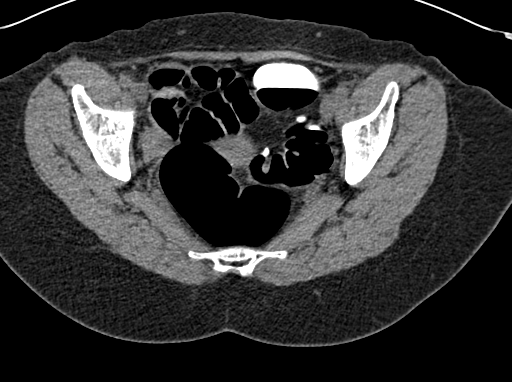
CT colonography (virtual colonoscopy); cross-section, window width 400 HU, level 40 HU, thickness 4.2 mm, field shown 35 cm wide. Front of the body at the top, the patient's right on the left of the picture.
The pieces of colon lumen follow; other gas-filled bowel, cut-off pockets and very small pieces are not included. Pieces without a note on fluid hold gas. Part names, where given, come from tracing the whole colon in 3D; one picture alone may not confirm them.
In pixels: boxes by their left, top, right and bottom edges, outlines as x,y pairs in turn, points as (x, y).
Position: prone (lying on the front), as the fluid layers on the front side.
Height: about 11 cm below the iliac crests. Colon lumen: 3 pieces.
1. Rectum near the sigmoid colon: outline (185,145,206,148,227,164,229,170,224,175,236,185,236,200,249,188,280,195,286,206,275,229,256,243,216,243,203,235,176,207,161,180,168,154); 4.2 cm wide.
2. Sigmoid colon, near the midline: outline (301,117,308,125,317,126,320,129,319,132,325,135,323,140,311,140,315,147,328,148,331,161,325,171,313,172,311,179,298,183,286,182,280,177,259,178,254,173,254,161,258,157,261,158,258,164,259,172,266,177,271,172,276,157,280,158,284,169,288,171,291,166,287,153,294,158,301,155,297,148,288,144,289,141,295,141,298,138,294,130,304,130,303,125,297,123,297,119); 1.7 cm wide; about 10% fluid, contrast-tagged, about 340 HU, fluid at (l=297, t=117, r=320, b=132).
3. Sigmoid colon, near the midline: (l=257, t=64, r=317, b=108); 2.7 cm wide; fluid fills about 65%, tagged bright, near 560 HU, up to 20 mm deep, fluid at (l=257, t=64, r=317, b=92).